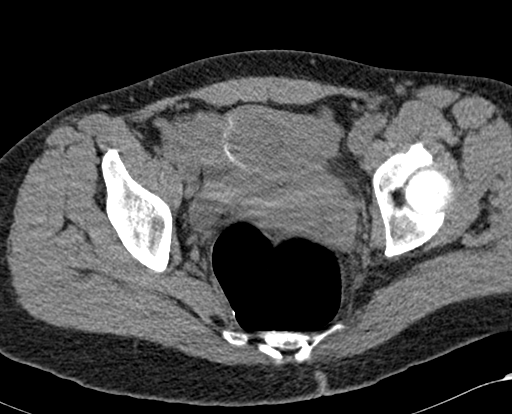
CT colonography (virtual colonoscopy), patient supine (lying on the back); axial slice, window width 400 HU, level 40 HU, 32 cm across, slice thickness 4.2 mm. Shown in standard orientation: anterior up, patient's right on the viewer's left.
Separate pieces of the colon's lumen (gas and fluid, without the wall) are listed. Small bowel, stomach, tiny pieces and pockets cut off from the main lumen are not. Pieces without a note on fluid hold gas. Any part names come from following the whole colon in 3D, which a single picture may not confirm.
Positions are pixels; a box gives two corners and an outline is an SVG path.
Height: about 14 cm below the top of the iliac crests. Colon lumen: one piece.
Rectum near the sigmoid colon, near the midline, at x1=214 y1=227 x2=339 y2=328: 4.5 cm wide.
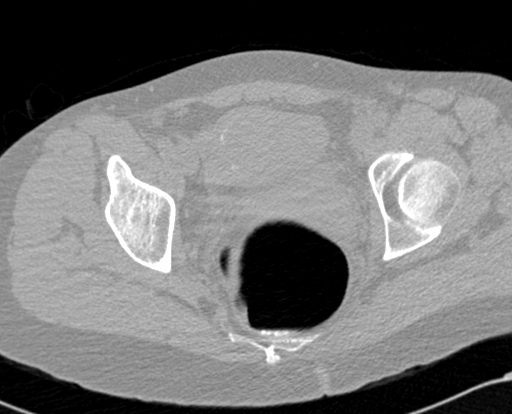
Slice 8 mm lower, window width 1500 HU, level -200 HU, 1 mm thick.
Colon lumen: one piece.
Rectum near the sigmoid colon at x1=241 y1=223 x2=347 y2=338: 6.2 cm wide, fluid fills about 5%, near 170 HU, up to 8 mm deep, fluid at x1=255 y1=327 x2=303 y2=338.
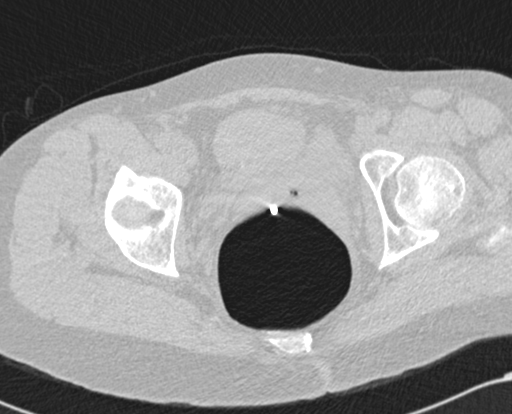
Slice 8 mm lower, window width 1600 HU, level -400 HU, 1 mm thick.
The open lumen of the colon shows in one place.
Rectum near the sigmoid colon, near the midline, at x1=219 y1=207 x2=350 y2=342: 7.0 cm wide, a little fluid, near 130 HU, up to 9 mm deep, fluid at x1=261 y1=328 x2=275 y2=342.